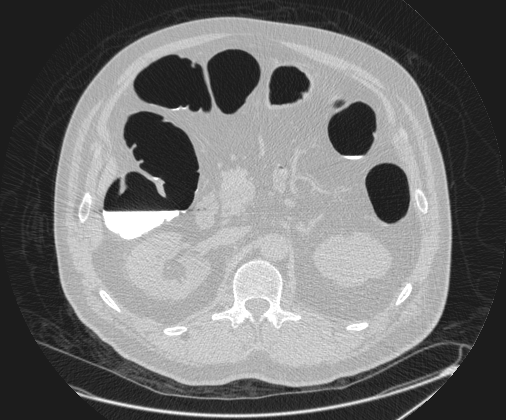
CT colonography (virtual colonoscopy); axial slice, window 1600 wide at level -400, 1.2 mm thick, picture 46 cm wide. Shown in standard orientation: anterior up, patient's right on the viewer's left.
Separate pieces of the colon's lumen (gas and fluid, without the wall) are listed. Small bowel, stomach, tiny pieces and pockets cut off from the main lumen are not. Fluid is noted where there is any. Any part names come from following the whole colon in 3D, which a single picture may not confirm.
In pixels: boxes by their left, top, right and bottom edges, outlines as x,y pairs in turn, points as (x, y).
The fluid lies against the posterior wall of the bowel, so the patient is supine (face up).
Height: about 15 cm above the top of the iliac crests. Colon lumen: 5 pieces.
| Part | Side | Place | Width | Content |
| --- | --- | --- | --- | --- |
| stretch from the transverse colon to the ascending colon | on the patient's right | outline (139,112,161,116,162,122,170,123,187,136,198,176,193,198,183,212,139,236,124,238,108,228,103,214,106,194,117,179,119,196,128,187,127,175,135,172,150,181,161,197,167,197,165,181,140,166,144,160,136,159,133,151,137,144,129,146,124,136,129,117) | 4.6 cm | 20% of it is fluid, contrast-tagged, about 1060 HU, up to 28 mm deep, fluid at (l=103, t=209, r=183, b=238) |
| transverse colon | on the patient's right | (l=134, t=55, r=210, b=110) | 4.5 cm | gas |
| transverse colon | near the midline | (l=208, t=50, r=259, b=113) | 4.3 cm | gas |
| transverse colon | on the patient's left | (l=328, t=102, r=375, b=159) | 4.0 cm | under 5% fluid, tagged (580 HU), up to 5 mm deep, fluid at (l=345, t=155, r=361, b=159) |
| descending colon near the left colic (splenic) flexure | on the patient's left | (l=366, t=164, r=409, b=222) | 3.7 cm | gas |